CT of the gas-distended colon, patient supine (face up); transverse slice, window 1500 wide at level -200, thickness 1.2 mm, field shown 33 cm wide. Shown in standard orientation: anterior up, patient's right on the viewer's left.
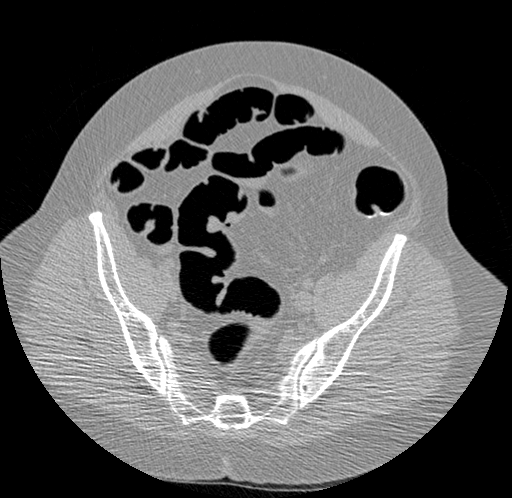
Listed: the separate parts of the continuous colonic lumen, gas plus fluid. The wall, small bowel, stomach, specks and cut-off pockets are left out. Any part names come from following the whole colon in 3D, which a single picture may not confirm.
Positions are pixels; a box gives two corners and an outline is an SVG path.
Level: about 6 cm below the top of the iliac crests. Colon lumen: 3 pieces.
| Part | Side | Place | Width | Content |
| --- | --- | --- | --- | --- |
| loop of colon | on the patient's right | outline M211 176L236 184L238 201L246 198L244 207L238 212L227 211L223 221L214 214L206 218L205 230L210 234L220 231L233 252L232 261L221 270L223 275L213 274L210 278L213 285L222 284L214 304L221 306L235 279L257 278L278 295L279 303L270 316L238 308L229 312L206 311L183 294L180 254L191 251L207 258L217 255L212 247L185 245L178 238L179 208L192 190L201 183L207 185Z | 2.2 cm | no fluid |
| loop of colon | near the midline | x1=209 y1=325 x2=247 y2=361 | 1.7 cm | no fluid |
| loop of colon | on the patient's left | x1=356 y1=167 x2=402 y2=216 | 2.4 cm | gas-filled; some tagged residue lies along the wall |